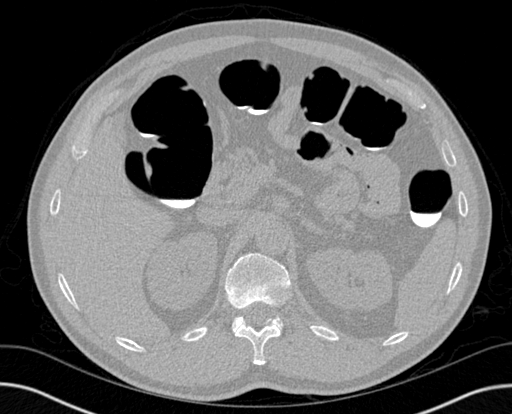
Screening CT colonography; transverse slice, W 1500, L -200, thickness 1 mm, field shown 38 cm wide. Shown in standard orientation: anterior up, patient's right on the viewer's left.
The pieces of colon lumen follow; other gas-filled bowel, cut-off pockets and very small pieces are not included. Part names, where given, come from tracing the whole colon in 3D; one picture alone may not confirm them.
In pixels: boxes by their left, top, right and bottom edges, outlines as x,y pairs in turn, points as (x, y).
Position: supine, as the fluid layers on the back side.
The slice lies about 12 cm above the iliac crests. 5 separate pieces of colon lumen.
1. Right colic (hepatic) flexure running into the ascending colon, on the patient's right: (l=126, t=76, r=211, b=207); 4.0 cm wide; fluid fills about 5%, contrast-tagged, about 1010 HU, up to 8 mm deep, fluid at (l=142, t=133, r=156, b=137) and (l=157, t=197, r=195, b=207).
2. Transverse colon, near the midline: (l=219, t=60, r=279, b=114); 3.3 cm wide; 5% of it is fluid, tagged bright, near 960 HU, up to 7 mm deep, fluid at (l=239, t=105, r=266, b=114).
3. Transverse colon, on the patient's left: (l=301, t=67, r=348, b=123); 2.9 cm wide; gas-filled, no fluid.
4. Transverse colon near the left colic (splenic) flexure, on the patient's left: outline (359,86,370,88,382,96,385,102,392,100,398,103,401,112,405,114,404,122,394,131,389,144,375,152,368,149,358,138,351,137,340,124,340,119); 3.5 cm wide; under 5% fluid, tagged (600 HU), up to 4 mm deep, fluid at (l=368, t=147, r=382, b=152).
5. Descending colon, on the patient's left: (l=409, t=170, r=451, b=226); 2.9 cm wide; 20% of it is fluid, contrast-tagged, about 1140 HU, up to 13 mm deep, fluid at (l=411, t=210, r=440, b=226).